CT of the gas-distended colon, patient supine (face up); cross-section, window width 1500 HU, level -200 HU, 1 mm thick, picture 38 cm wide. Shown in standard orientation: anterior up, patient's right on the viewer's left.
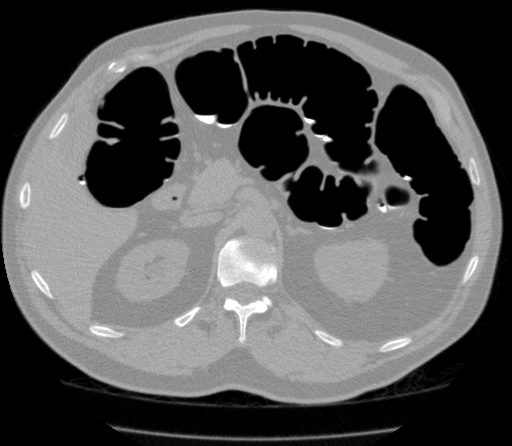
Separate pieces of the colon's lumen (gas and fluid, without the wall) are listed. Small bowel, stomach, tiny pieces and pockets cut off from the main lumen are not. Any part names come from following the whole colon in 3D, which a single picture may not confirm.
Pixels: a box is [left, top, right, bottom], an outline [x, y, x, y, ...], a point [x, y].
Height: about 12 cm above the top of the iliac crests. The open lumen of the colon shows in 7 places.
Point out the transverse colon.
On the patient's right, [176, 49, 247, 127], 4.5 cm wide, about 5% fluid, tagged bright, near 1220 HU, up to 7 mm deep, fluid at [196, 114, 214, 123] and [216, 121, 230, 127]; on the patient's left, outline [280, 35, 301, 39, 303, 47, 310, 41, 323, 44, 366, 71, 370, 84, 365, 89, 374, 91, 377, 102, 371, 109, 371, 121, 363, 124, 370, 129, 366, 140, 370, 154, 362, 161, 365, 168, 346, 169, 332, 159, 325, 145, 333, 138, 314, 132, 314, 118, 310, 123, 304, 119, 306, 95, 296, 104, 291, 97, 287, 102, 280, 96, 273, 99, 269, 90, 264, 98, 256, 90, 254, 98, 251, 96, 237, 49, 251, 42, 255, 50, 256, 41, 263, 37, 271, 37, 275, 44], 4.5 cm wide, under 5% fluid, contrast-tagged, about 920 HU, up to 6 mm deep, fluid at [304, 116, 313, 123]; on the patient's left, [386, 188, 407, 209], 1.1 cm wide, about 20% fluid, up to 5 mm deep, fluid at [386, 203, 399, 209].
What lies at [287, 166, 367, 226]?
Sigmoid colon, 2.5 cm wide, no fluid.
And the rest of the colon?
Hepatic flexure running into the ascending colon, on the patient's right, [85, 67, 179, 206], 4.6 cm wide, gas-filled, no fluid.
Sigmoid colon, near the midline, [239, 106, 307, 180], 4.0 cm wide, no fluid.
Descending colon, on the patient's left, outline [400, 85, 423, 99, 470, 184, 468, 238, 458, 256, 445, 264, 431, 261, 414, 236, 415, 222, 428, 219, 419, 209, 421, 199, 429, 194, 417, 193, 410, 183, 413, 178, 401, 175, 375, 142, 378, 116, 393, 89], 4.5 cm wide, filled with gas.